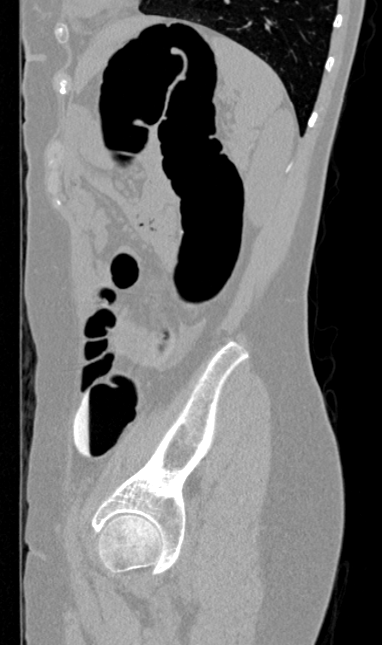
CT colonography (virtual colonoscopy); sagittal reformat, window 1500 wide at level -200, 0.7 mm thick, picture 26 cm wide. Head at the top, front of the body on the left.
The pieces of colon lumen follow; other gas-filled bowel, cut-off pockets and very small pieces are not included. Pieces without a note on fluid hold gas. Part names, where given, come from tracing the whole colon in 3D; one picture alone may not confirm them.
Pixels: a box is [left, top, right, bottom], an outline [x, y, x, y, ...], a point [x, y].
Position: prone (lying on the front), as the fluid layers on the anterior side.
The plane lies 7 cm left of the midline. 2 separate pieces of colon lumen.
Sigmoid colon near the descending colon at [73, 376, 136, 457]: 3.3 cm wide, fluid fills about 25%, tagged bright, near 480 HU, up to 13 mm deep, fluid at [73, 392, 91, 457]. Descending colon running into the splenic flexure at outline [174, 23, 195, 30, 211, 50, 215, 64, 211, 97, 214, 132, 207, 137, 218, 140, 218, 154, 226, 156, 235, 167, 243, 192, 240, 242, 234, 265, 218, 292, 201, 301, 184, 299, 175, 283, 184, 234, 181, 198, 163, 169, 158, 136, 159, 125, 168, 117, 172, 91, 187, 77, 187, 55, 176, 46, 169, 48, 170, 54, 180, 56, 182, 67, 166, 88, 157, 121, 149, 124, 137, 117, 131, 122, 147, 129, 146, 141, 137, 152, 108, 148, 100, 113, 103, 75, 112, 56, 137, 39, 144, 29]: 4.3 cm wide.